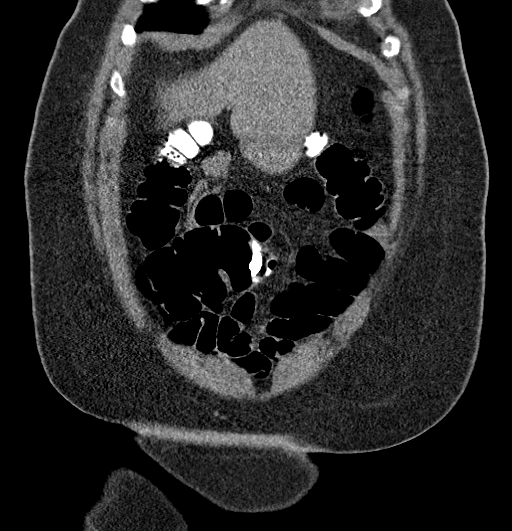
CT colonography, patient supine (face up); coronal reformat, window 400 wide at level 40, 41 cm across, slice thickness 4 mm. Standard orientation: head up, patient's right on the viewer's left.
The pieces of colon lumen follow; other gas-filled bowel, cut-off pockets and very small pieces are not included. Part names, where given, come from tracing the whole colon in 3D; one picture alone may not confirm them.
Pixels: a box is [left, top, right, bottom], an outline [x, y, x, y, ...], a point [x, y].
The open lumen of the colon shows in 6 places.
Loop of colon, on the patient's right, at outline [157, 165, 164, 165, 167, 169, 184, 168, 189, 181, 184, 186, 172, 182, 168, 184, 173, 189, 184, 191, 185, 199, 180, 205, 164, 199, 161, 201, 177, 213, 177, 218, 172, 227, 172, 236, 160, 246, 148, 248, 142, 238, 130, 228, 127, 220, 130, 215, 137, 220, 141, 217, 134, 211, 133, 205, 135, 202, 149, 202, 148, 196, 140, 193, 143, 189, 141, 187, 154, 180, 148, 172]: 2.8 cm wide, filled with gas. Loop of colon, on the patient's right, at [139, 271, 148, 291]: 0.5 cm wide, gas-filled, no fluid. Loop of colon, on the patient's right, at outline [229, 226, 245, 233, 250, 261, 253, 243, 274, 255, 267, 263, 270, 272, 252, 280, 249, 271, 247, 284, 237, 289, 229, 272, 217, 266, 215, 273, 224, 286, 224, 295, 215, 303, 220, 308, 207, 304, 204, 291, 198, 289, 197, 293, 189, 292, 198, 302, 198, 310, 189, 317, 176, 318, 165, 301, 156, 299, 160, 286, 146, 267, 147, 259, 167, 248, 177, 258, 177, 239, 185, 249, 188, 233, 208, 229, 220, 238, 221, 228]: 3.3 cm wide, 10% of it is fluid, tagged (890 HU), fluid at [248, 244, 275, 280]. Loop of colon, on the patient's right, at outline [197, 122, 206, 123, 211, 130, 211, 135, 206, 142, 196, 144, 196, 153, 192, 157, 188, 157, 184, 153, 182, 155, 185, 158, 183, 161, 176, 159, 166, 160, 164, 163, 158, 161, 156, 156, 161, 152, 161, 147, 168, 141, 169, 135, 178, 130, 187, 131, 191, 124]: 1.9 cm wide, filled with fluid, tagged (940 HU). Loop of colon, on the patient's left, at outline [316, 132, 325, 136, 323, 151, 335, 144, 344, 144, 352, 161, 361, 162, 366, 167, 362, 182, 366, 184, 374, 178, 379, 183, 380, 188, 376, 194, 381, 197, 381, 201, 372, 207, 375, 215, 367, 225, 359, 224, 364, 220, 364, 215, 348, 217, 338, 210, 337, 200, 341, 195, 330, 192, 329, 178, 317, 166, 322, 152, 310, 155, 307, 150, 307, 139]: 2.7 cm wide, 10% of it is fluid, contrast-tagged, about 990 HU, fluid at [306, 135, 336, 158]. Loop of colon, on the patient's left, at [356, 94, 368, 107]: 0.9 cm wide, filled with gas.